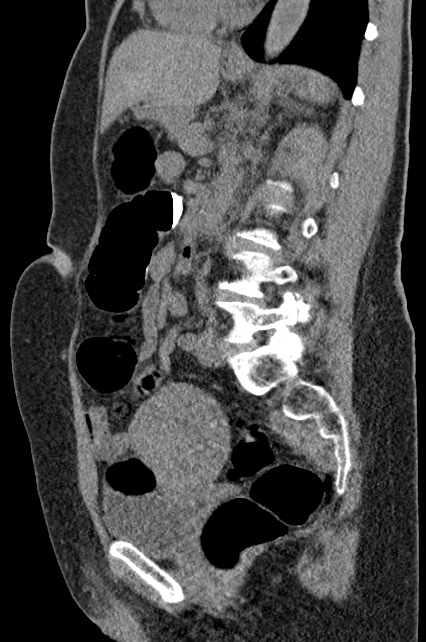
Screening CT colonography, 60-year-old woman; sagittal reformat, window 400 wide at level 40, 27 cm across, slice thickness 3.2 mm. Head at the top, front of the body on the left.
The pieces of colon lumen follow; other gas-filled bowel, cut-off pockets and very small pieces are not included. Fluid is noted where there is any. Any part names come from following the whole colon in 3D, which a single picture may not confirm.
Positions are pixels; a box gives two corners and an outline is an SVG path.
Patient supine (face up): fluid settles along the back wall.
The plane lies 3 cm left of the midline. The open lumen of the colon shows in 8 places.
Transverse colon at x1=78 y1=338 x2=130 y2=390: 2.3 cm wide. Transverse colon at outline M152 191L172 192L179 197L181 211L176 224L167 229L148 227L155 243L149 249L142 284L133 290V303L121 310L103 308L88 288V279L98 276L90 270V264L103 230L115 210L131 204L136 197L145 199L147 192Z: 3.3 cm wide, fluid fills about 5%, tagged bright, near 920 HU, up to 8 mm deep, fluid at x1=170 y1=192 x2=181 y2=226. Sigmoid colon at x1=109 y1=462 x2=152 y2=492: 1.8 cm wide. Transverse colon at x1=115 y1=131 x2=154 y2=189: 2.2 cm wide. Transverse colon at x1=121 y1=345 x2=135 y2=362: 0.5 cm wide. Rectum at outline M237 500L247 501L266 513L283 527V531L270 539L244 545L233 553L231 559L217 562L211 559L206 550L205 533L213 516L228 503Z: 2.9 cm wide. Sigmoid colon at x1=234 y1=443 x2=270 y2=474: 1.7 cm wide. Rectum near the sigmoid colon at x1=252 y1=466 x2=321 y2=522: 3.1 cm wide.